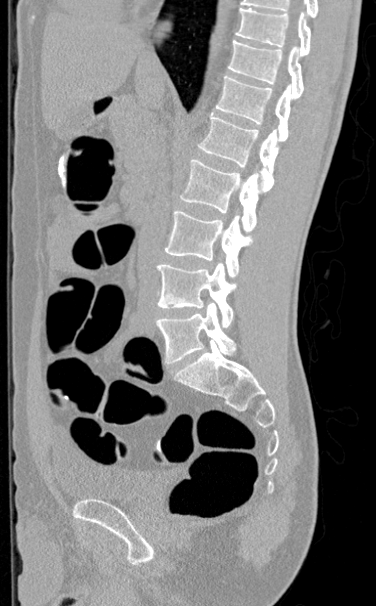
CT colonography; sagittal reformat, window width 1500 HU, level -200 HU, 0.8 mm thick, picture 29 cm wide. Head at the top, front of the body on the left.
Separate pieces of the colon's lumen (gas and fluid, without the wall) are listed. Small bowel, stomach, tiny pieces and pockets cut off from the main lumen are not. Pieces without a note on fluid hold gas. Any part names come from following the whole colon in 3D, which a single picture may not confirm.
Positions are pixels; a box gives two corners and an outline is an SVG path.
Position: prone (face down), as the fluid layers on the anterior side.
The plane lies in the midline. 8 separate pieces of colon lumen.
1. Sigmoid colon: outline M68 358H76L86 364L91 373L97 376L104 385L100 400L92 413L81 411L78 404L64 394L61 388H50L48 385V367L57 360Z; 2.7 cm wide.
2. Transverse colon: x1=58 y1=136 x2=114 y2=200; 3.5 cm wide; fluid fills about 10%, contrast-tagged, about 560 HU, up to 9 mm deep, fluid at x1=58 y1=154 x2=69 y2=187.
3. Sigmoid colon: outline M78 418L94 421L100 428L99 437H104L107 433H110L114 437V462L105 464L94 460L79 446L71 434L72 424Z; 2.1 cm wide.
4. Transverse colon: x1=75 y1=204 x2=96 y2=210; 0.4 cm wide.
5. Sigmoid colon: x1=104 y1=380 x2=164 y2=423; 3.0 cm wide.
6. Sigmoid colon: x1=161 y1=415 x2=192 y2=462; 2.4 cm wide; gas, with bright residue at its wall.
7. Rectum: x1=170 y1=451 x2=257 y2=517; 4.6 cm wide.
8. Rectum near the sigmoid colon: x1=197 y1=410 x2=254 y2=448; 2.6 cm wide.